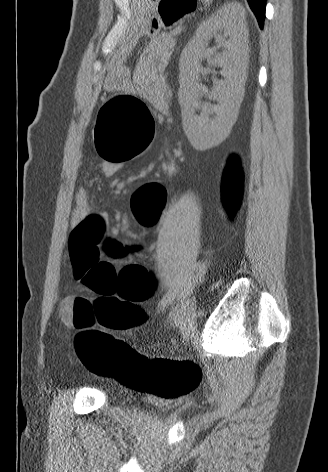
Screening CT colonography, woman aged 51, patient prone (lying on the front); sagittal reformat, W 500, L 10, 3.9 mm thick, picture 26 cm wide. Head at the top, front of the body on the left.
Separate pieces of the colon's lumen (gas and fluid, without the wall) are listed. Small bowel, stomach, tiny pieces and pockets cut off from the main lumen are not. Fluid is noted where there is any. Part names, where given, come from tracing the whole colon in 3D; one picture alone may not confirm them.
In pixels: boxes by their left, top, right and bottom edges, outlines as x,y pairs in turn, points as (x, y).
The plane lies 5 cm left of the midline. The open lumen of the colon shows in 3 places.
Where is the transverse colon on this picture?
(l=95, t=96, r=153, b=161), 4.3 cm wide.
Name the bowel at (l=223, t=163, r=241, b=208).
Descending colon, 1.5 cm wide.
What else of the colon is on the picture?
Sigmoid colon, outline (93,331,111,336,116,343,123,342,148,362,156,359,190,362,199,371,198,383,186,392,166,395,135,388,114,375,91,371,77,352,76,338), 2.9 cm wide.